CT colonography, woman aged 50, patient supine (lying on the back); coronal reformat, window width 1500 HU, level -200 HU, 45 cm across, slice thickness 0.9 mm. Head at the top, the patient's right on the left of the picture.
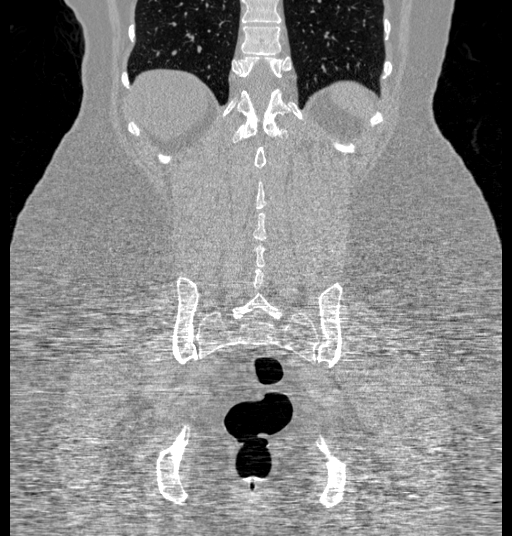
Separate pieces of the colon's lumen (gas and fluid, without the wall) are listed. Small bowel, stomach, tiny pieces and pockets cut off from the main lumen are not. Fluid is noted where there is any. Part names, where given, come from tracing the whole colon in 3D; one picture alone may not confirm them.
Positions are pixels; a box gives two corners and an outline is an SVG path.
Colon lumen: 2 pieces.
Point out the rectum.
Near the midline, outline M270 393L287 398L292 410L290 419L278 431H260L247 438L266 440L264 447L267 449L264 451L269 455L258 454L250 458L269 457L270 460L265 462L270 467L264 476H241L236 462L244 443L228 431L225 417L235 405L260 401Z, 3.0 cm wide, gas-filled; some tagged residue lies along the wall.
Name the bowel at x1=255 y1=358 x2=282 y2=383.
Upper rectum or lowest sigmoid colon, 1.9 cm wide.